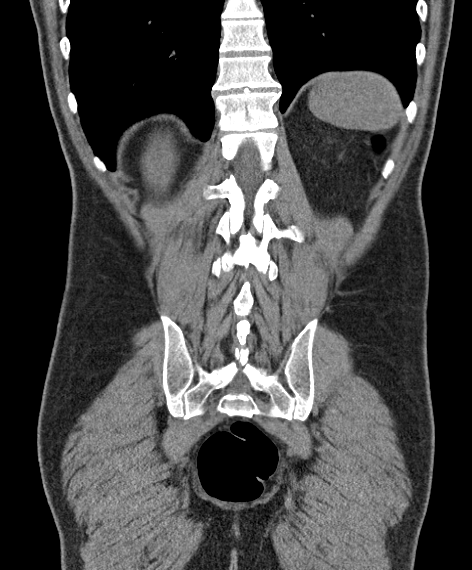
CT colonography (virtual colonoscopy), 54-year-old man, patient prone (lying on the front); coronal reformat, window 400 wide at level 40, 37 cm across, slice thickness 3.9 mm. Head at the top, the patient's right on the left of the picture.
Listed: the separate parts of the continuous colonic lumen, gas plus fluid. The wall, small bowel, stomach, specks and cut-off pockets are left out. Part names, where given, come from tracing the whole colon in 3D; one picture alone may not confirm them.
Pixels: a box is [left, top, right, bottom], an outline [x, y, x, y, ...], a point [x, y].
One piece of colon lumen.
1. Colonic loop, near the midline: [199, 424, 277, 499]; 4.4 cm wide; filled with gas.